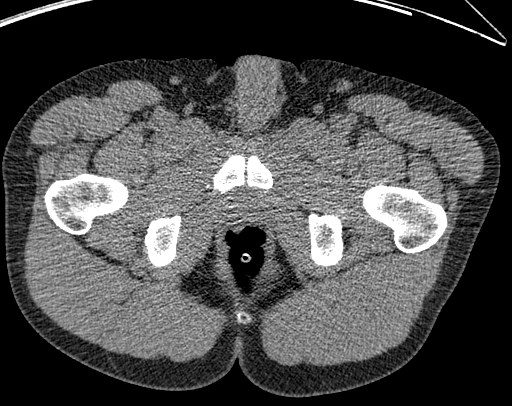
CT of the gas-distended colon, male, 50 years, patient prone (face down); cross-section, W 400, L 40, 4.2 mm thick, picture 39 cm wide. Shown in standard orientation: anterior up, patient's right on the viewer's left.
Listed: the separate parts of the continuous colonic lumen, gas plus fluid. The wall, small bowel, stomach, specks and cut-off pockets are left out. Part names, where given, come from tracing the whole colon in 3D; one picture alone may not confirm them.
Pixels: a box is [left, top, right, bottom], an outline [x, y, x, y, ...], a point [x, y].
The slice lies about 16 cm below the top of the iliac crests. Colon lumen: 2 pieces.
| Part | Side | Place | Width | Content |
| --- | --- | --- | --- | --- |
| rectum | near the midline | outline [248, 228, 252, 230, 253, 229, 257, 229, 261, 233, 262, 233, 262, 235, 261, 236, 262, 238, 260, 239, 260, 241, 256, 243, 254, 243, 253, 244, 257, 248, 252, 248, 250, 247, 245, 250, 246, 251, 249, 251, 249, 252, 251, 253, 250, 253, 248, 251, 242, 251, 241, 252, 239, 252, 239, 251, 237, 250, 236, 248, 232, 244, 230, 243, 230, 241, 231, 240, 230, 239, 228, 239, 229, 234, 232, 234, 237, 238, 241, 236, 244, 232, 244, 231, 245, 231, 246, 229, 247, 230] | 1.2 cm | no fluid |
| rectum | near the midline | [236, 250, 259, 269] | 0.3 cm | gas-filled, no fluid |